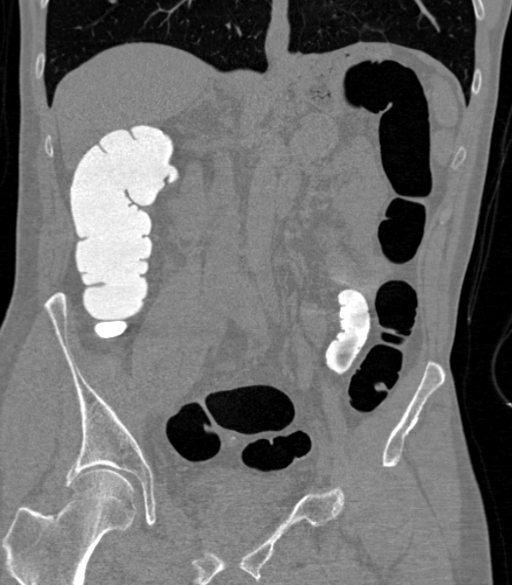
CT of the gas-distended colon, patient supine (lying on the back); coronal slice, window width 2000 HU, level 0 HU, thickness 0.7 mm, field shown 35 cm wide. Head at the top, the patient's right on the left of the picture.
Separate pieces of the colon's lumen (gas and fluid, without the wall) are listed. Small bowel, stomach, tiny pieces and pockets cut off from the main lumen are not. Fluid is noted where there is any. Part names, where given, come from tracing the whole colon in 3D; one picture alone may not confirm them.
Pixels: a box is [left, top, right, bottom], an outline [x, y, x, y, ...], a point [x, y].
9 separate pieces of colon lumen.
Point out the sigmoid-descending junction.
Sigmoid colon near the descending colon, on the patient's left, outline [378, 344, 399, 351, 400, 368, 396, 371, 396, 380, 390, 388, 383, 381, 373, 384, 377, 392, 386, 392, 382, 400, 371, 410, 360, 410, 351, 404, 353, 399, 349, 394, 350, 384, 357, 370, 361, 369, 361, 364, 370, 350], 2.3 cm wide; on the patient's left, [375, 281, 416, 334], 2.7 cm wide; on the patient's left, [382, 333, 401, 342], 0.5 cm wide.
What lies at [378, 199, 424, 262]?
Descending colon, 2.7 cm wide.
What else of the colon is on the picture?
Right colic (hepatic) flexure running into the ascending colon, on the patient's right, outline [136, 125, 155, 127, 171, 140, 169, 164, 177, 170, 178, 178, 163, 186, 155, 183, 157, 193, 150, 205, 129, 202, 150, 220, 150, 229, 143, 234, 151, 243, 150, 251, 140, 256, 147, 268, 139, 273, 145, 279, 146, 293, 139, 310, 124, 319, 123, 332, 101, 338, 94, 326, 102, 320, 93, 317, 83, 299, 87, 286, 77, 265, 77, 248, 83, 238, 76, 230, 74, 194, 82, 168, 101, 142, 110, 134, 128, 132], 4.6 cm wide, fluid-filled, almost no gas, tagged bright, near 880 HU.
Sigmoid colon, on the patient's right, [167, 404, 219, 460], 2.5 cm wide.
Sigmoid colon, near the midline, [206, 385, 293, 432], 3.1 cm wide.
Sigmoid colon, near the midline, outline [298, 431, 305, 433, 308, 437, 309, 449, 299, 457, 294, 456, 286, 466, 261, 470, 247, 465, 243, 460, 242, 454, 248, 445, 265, 439, 272, 446, 274, 438, 287, 437], 1.8 cm wide.
Descending colon running into the left colic (splenic) flexure, on the patient's left, outline [366, 61, 396, 62, 413, 71, 421, 86, 429, 144, 430, 189, 426, 195, 396, 192, 384, 169, 380, 120, 393, 103, 389, 101, 382, 110, 374, 112, 351, 103, 346, 96, 347, 72], 3.4 cm wide.